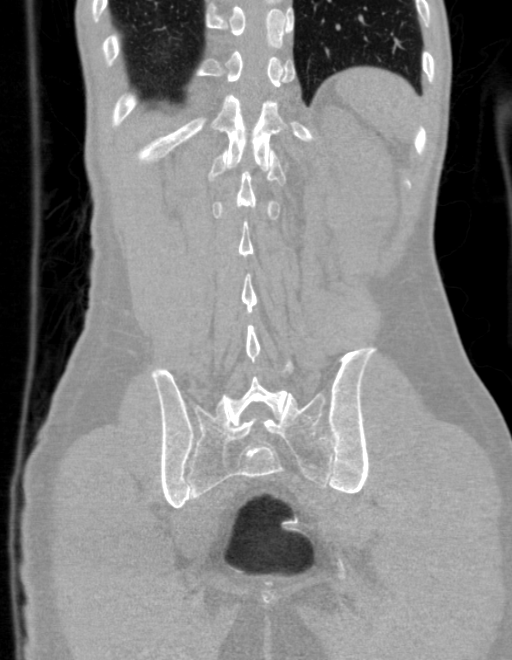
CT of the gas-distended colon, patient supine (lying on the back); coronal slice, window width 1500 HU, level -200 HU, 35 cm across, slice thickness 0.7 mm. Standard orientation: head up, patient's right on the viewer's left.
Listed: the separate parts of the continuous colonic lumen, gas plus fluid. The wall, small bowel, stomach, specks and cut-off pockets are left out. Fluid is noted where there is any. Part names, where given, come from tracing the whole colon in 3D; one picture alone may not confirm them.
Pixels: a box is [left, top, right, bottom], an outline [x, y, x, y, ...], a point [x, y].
One piece of colon lumen.
1. Rectum near the sigmoid colon, near the midline: outline [256, 497, 277, 497, 292, 508, 296, 521, 286, 522, 282, 520, 286, 519, 282, 514, 277, 522, 283, 529, 304, 532, 312, 543, 306, 546, 308, 556, 304, 567, 298, 565, 290, 570, 279, 570, 273, 578, 255, 578, 247, 568, 236, 564, 233, 568, 225, 562, 223, 556, 234, 537, 238, 515, 246, 502] (less an island that is not lumen, at outline [265, 527, 268, 530, 272, 527, 275, 529, 283, 529, 282, 535, 278, 538, 284, 541, 287, 538, 290, 543, 290, 548, 284, 550, 282, 554, 276, 554, 273, 556, 270, 554, 269, 550, 268, 553, 265, 554, 262, 549, 260, 551, 246, 549, 245, 546, 248, 544, 244, 541, 247, 536, 254, 535, 259, 528, 262, 529]); 2.1 cm wide; almost all gas.